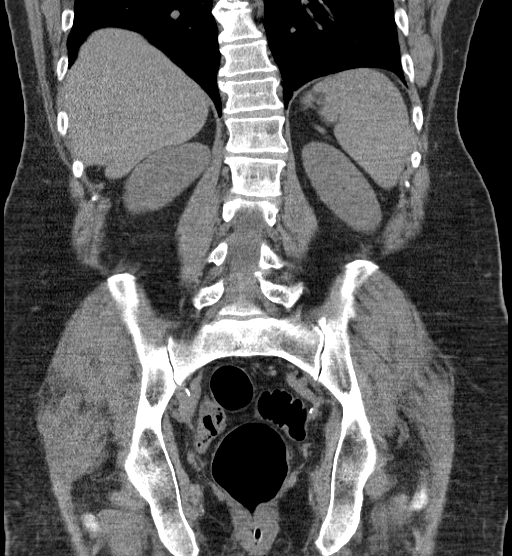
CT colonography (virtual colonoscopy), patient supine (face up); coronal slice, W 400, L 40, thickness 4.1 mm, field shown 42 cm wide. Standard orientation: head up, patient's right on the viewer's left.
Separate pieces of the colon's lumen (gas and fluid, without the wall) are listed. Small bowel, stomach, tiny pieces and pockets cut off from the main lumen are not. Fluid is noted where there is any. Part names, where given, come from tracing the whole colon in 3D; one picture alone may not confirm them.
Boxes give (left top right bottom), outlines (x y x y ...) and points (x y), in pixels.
Colon lumen: 3 pieces.
Upper rectum or lowest sigmoid colon, near the midline, at (212 367 250 407): 3.0 cm wide. Rectum, near the midline, at (213 425 285 505): 5.6 cm wide. Sigmoid colon, on the patient's left, at outline (275 391 285 393 290 397 288 401 289 406 299 401 300 413 303 415 300 422 302 431 299 435 293 436 291 434 288 420 285 419 280 424 279 420 276 421 272 416 266 415 261 411 259 403 262 396 267 394 270 398): 1.8 cm wide.